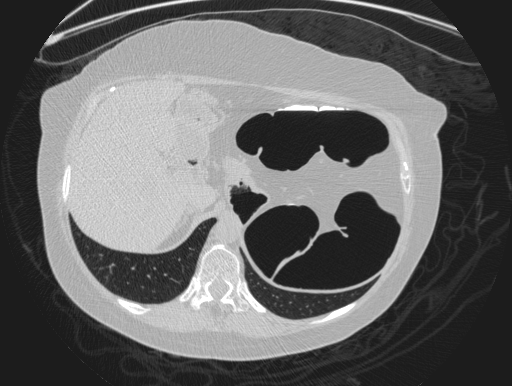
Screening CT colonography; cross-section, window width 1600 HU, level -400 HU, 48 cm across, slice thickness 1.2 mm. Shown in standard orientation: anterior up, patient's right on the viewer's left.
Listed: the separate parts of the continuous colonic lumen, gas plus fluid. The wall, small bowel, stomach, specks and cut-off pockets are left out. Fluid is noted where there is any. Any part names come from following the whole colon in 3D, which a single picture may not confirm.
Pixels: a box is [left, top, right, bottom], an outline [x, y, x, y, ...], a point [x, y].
Position: prone, as the fluid layers on the anterior side.
Height: about 17 cm above the iliac crests. The open lumen of the colon shows in 3 places.
1. Colonic loop, on the patient's left: [236, 105, 388, 170]; 5.2 cm wide; fluid fills about 5%, tagged (720 HU), up to 7 mm deep, fluid at [283, 105, 347, 112].
2. Colonic loop, on the patient's left: outline [279, 206, 307, 207, 316, 216, 318, 226, 305, 247, 284, 257, 269, 277, 251, 256, 245, 232, 256, 218]; 4.6 cm wide.
3. Colonic loop, on the patient's left: outline [356, 192, 371, 196, 399, 226, 392, 251, 383, 265, 367, 278, 343, 287, 303, 288, 274, 281, 279, 271, 303, 255, 320, 235, 338, 231, 345, 238, 349, 236, 342, 230, 347, 227, 336, 222, 335, 213, 342, 199]; 4.9 cm wide.